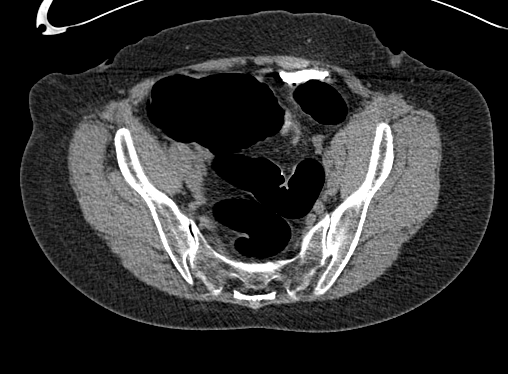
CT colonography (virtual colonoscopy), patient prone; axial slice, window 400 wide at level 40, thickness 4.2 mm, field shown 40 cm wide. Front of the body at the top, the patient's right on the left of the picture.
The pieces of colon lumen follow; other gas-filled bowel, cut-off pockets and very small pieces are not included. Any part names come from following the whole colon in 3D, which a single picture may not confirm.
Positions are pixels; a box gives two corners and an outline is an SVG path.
Height: about 7 cm below the iliac crests. 4 separate pieces of colon lumen.
| Part | Side | Place | Width | Content |
| --- | --- | --- | --- | --- |
| cecum | on the patient's right | x1=152 y1=75 x2=281 y2=152 | 5.8 cm | gas-filled, no fluid |
| sigmoid colon | across the midline | outline M236 157L263 159L274 165L283 179L277 187L287 192L298 166L306 160L315 161L320 166L323 180L308 210L302 215L290 217L259 200L251 190L231 181L217 168L220 159Z | 2.6 cm | filled with gas |
| sigmoid colon | near the midline | outline M232 201L256 203L281 219L289 232L284 244L266 254L242 250L237 241L250 240L252 235L225 223L217 213L220 205Z | 2.8 cm | filled with gas |
| sigmoid colon | on the patient's left | x1=296 y1=81 x2=344 y2=122 | 2.6 cm | gas, with bright residue at its wall |